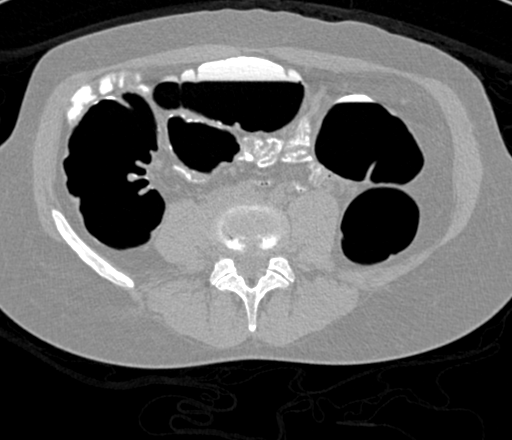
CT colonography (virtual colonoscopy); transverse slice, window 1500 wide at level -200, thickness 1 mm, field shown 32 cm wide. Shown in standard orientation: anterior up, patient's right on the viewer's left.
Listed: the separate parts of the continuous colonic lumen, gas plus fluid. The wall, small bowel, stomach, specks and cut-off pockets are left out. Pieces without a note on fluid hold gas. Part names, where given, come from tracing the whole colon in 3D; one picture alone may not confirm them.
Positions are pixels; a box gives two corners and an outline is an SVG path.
Position: prone, as the fluid layers on the front side.
The slice lies at the top of the iliac crests. The open lumen of the colon shows in 5 places.
1. Ascending colon, on the patient's right: x1=64 y1=93 x2=164 y2=248; 4.2 cm wide; gas-filled; some tagged residue lies along the wall.
2. Transverse colon, across the midline: x1=153 y1=56 x2=303 y2=131; 4.3 cm wide; fluid fills about 30%, contrast-tagged, about 530 HU, up to 18 mm deep, fluid at x1=161 y1=56 x2=302 y2=84.
3. Cecum, on the patient's right: x1=168 y1=117 x2=238 y2=171; 2.8 cm wide; gas-filled; some tagged residue lies along the wall.
4. Transverse colon, on the patient's left: x1=315 y1=95 x2=422 y2=183; 4.2 cm wide; about 5% fluid, contrast-tagged, about 780 HU, up to 6 mm deep, fluid at x1=335 y1=95 x2=373 y2=104.
5. Descending colon near the sigmoid colon, on the patient's left: x1=341 y1=188 x2=418 y2=263; 4.2 cm wide.
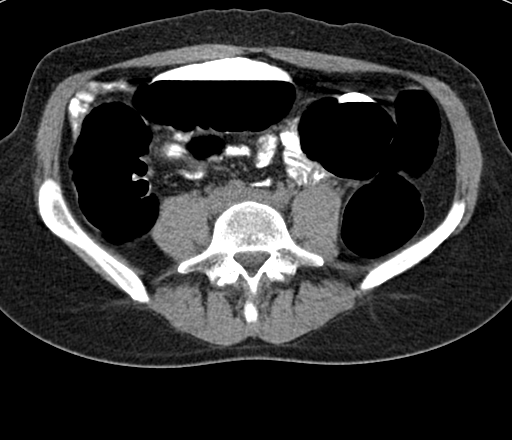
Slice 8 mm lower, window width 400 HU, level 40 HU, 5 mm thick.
Colon lumen: 7 pieces.
1. Ascending colon, on the patient's right: x1=75 y1=105 x2=155 y2=237; 3.8 cm wide.
2. Transverse colon, on the patient's right: x1=137 y1=88 x2=148 y2=110; 0.7 cm wide.
3. Transverse colon, near the midline: x1=151 y1=57 x2=291 y2=130; 4.2 cm wide; about 30% fluid, contrast-tagged, about 530 HU, up to 17 mm deep, fluid at x1=151 y1=57 x2=291 y2=84.
4. Transverse colon, on the patient's left: x1=301 y1=93 x2=393 y2=177; 4.2 cm wide; about 5% fluid, tagged (850 HU), up to 8 mm deep, fluid at x1=339 y1=93 x2=372 y2=105.
5. Junction of the sigmoid and descending colon, on the patient's left: x1=343 y1=177 x2=422 y2=254; 4.0 cm wide.
6. Transverse colon, on the patient's left: x1=385 y1=140 x2=397 y2=169; 0.6 cm wide.
7. Sigmoid colon near the descending colon, on the patient's left: x1=398 y1=92 x2=437 y2=165; 2.3 cm wide.
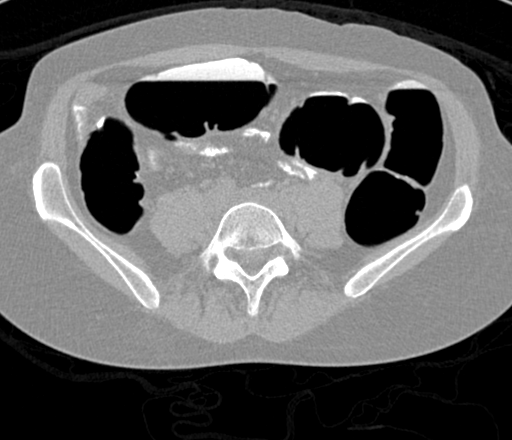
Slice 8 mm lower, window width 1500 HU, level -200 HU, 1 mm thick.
The open lumen of the colon shows in 5 places.
1. Ascending colon, on the patient's right: x1=80 y1=119 x2=143 y2=233; 3.3 cm wide; gas-filled; some tagged residue lies along the wall.
2. Transverse colon, on the patient's right: x1=125 y1=58 x2=275 y2=139; 4.2 cm wide; about 25% fluid, tagged bright, near 530 HU, up to 17 mm deep, fluid at x1=139 y1=58 x2=274 y2=85.
3. Transverse colon, on the patient's left: x1=280 y1=92 x2=383 y2=175; 4.2 cm wide; fluid fills about 5%, contrast-tagged, about 460 HU, up to 4 mm deep, fluid at x1=310 y1=92 x2=346 y2=98 and x1=350 y1=97 x2=365 y2=104.
4. Junction of the sigmoid and descending colon, on the patient's left: x1=345 y1=171 x2=424 y2=244; 3.9 cm wide.
5. Sigmoid colon near the descending colon, on the patient's left: x1=384 y1=81 x2=441 y2=184; 3.1 cm wide; about 5% fluid, tagged (350 HU), up to 7 mm deep, fluid at x1=390 y1=81 x2=428 y2=91.